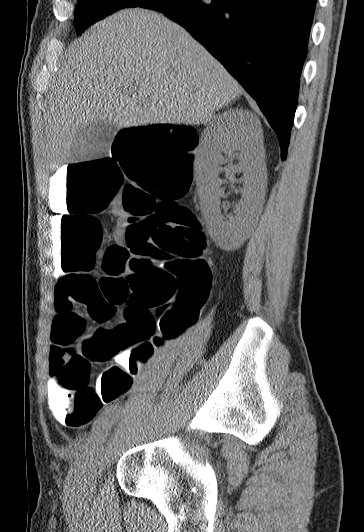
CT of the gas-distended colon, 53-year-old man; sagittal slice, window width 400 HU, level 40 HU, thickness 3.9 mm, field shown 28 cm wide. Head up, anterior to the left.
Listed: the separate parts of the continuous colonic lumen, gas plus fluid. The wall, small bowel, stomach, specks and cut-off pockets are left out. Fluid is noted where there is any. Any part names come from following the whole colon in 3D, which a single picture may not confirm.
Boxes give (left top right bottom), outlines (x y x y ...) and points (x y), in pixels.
The fluid lies against the anterior wall of the bowel, so the patient is prone (face down).
The plane lies 7 cm right of the midline. 7 separate pieces of colon lumen.
| Part | Place | Width | Content |
| --- | --- | --- | --- |
| colonic loop | (50 159 122 272) | 3.8 cm | about 25% fluid, tagged bright, near 760 HU, up to 16 mm deep, fluid at (50 165 69 272) |
| colonic loop | (112 125 197 197) | 4.5 cm | gas |
| colonic loop | (128 260 173 306) | 2.7 cm | gas |
| colonic loop | (131 243 169 257) | 0.7 cm | gas |
| colonic loop | outline (165 226 167 226 190 246 200 252 196 255 191 256 182 255 167 250 158 245 153 237 156 232) | 1.5 cm | gas |
| colonic loop | outline (179 210 187 211 195 220 197 225 194 226 174 221 173 216) | 1.0 cm | gas |
| colonic loop | outline (177 227 201 232 203 234 203 247 199 246 192 239 180 232 176 228) | 0.9 cm | gas |